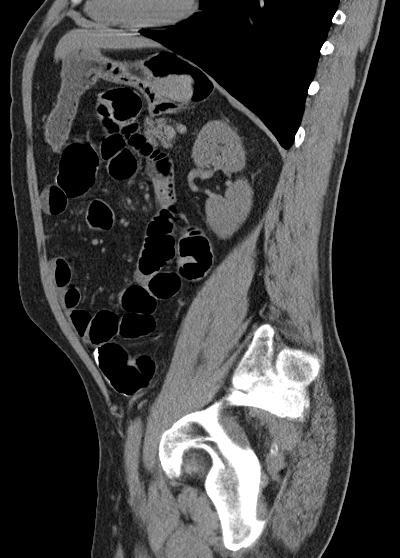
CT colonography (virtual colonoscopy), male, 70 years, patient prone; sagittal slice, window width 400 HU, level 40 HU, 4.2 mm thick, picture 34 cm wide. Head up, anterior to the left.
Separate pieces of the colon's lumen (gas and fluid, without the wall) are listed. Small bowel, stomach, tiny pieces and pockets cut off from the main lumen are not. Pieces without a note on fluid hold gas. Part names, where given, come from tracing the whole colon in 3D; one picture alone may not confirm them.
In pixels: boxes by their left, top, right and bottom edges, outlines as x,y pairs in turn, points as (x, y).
The plane lies 5 cm left of the midline. Colon lumen: 3 pieces.
1. Transverse colon: (l=58, t=145, r=97, b=194); 2.8 cm wide.
2. Sigmoid colon: outline (107,345,116,346,123,351,125,359,119,368,132,369,141,383,133,392,126,393,117,389,100,367,100,364,96,362,96,349); 2.1 cm wide; under 5% fluid, contrast-tagged, about 890 HU, up to 4 mm deep, fluid at (l=95, t=349, r=99, b=355).
3. Sigmoid colon near the descending colon: (l=139, t=359, r=152, b=377); 0.9 cm wide.